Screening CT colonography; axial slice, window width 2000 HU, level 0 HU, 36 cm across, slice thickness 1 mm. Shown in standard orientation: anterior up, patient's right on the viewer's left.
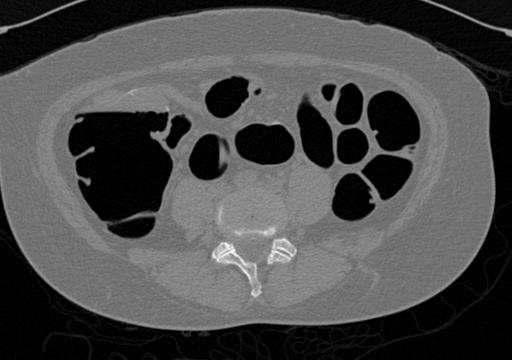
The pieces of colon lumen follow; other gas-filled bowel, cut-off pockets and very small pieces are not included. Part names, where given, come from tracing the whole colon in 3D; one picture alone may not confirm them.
Positions are pixels; a box gives two corners and an outline is an SVG path.
The fluid lies against the anterior wall of the bowel, so the patient is prone.
Level: at the top of the iliac crests. 7 separate pieces of colon lumen.
Cecum, on the patient's right, at x1=69 y1=85 x2=171 y2=220: 5.4 cm wide, 20% of it is fluid, untagged (40 HU), up to 21 mm deep, fluid at x1=80 y1=85 x2=169 y2=114. Ascending colon near the cecum, on the patient's right, at x1=108 y1=218 x2=154 y2=237: 1.2 cm wide, gas-filled, no fluid. Sigmoid colon, on the patient's right, at x1=189 y1=135 x2=224 y2=179: 2.0 cm wide, no fluid. Sigmoid colon, near the midline, at x1=235 y1=121 x2=293 y2=163: 2.9 cm wide, under 5% fluid, up to 4 mm deep, fluid at x1=262 y1=121 x2=279 y2=126. Descending colon, on the patient's left, at x1=332 y1=174 x2=374 y2=219: 2.5 cm wide, no fluid. Descending colon, on the patient's left, at outline M378 155L398 157L409 161L411 164L410 172L402 185L391 196L384 199L374 184L362 172L367 164Z: 2.5 cm wide, no fluid. Descending colon near the sigmoid colon, on the patient's left, at x1=368 y1=91 x2=419 y2=150: 2.9 cm wide, gas only.